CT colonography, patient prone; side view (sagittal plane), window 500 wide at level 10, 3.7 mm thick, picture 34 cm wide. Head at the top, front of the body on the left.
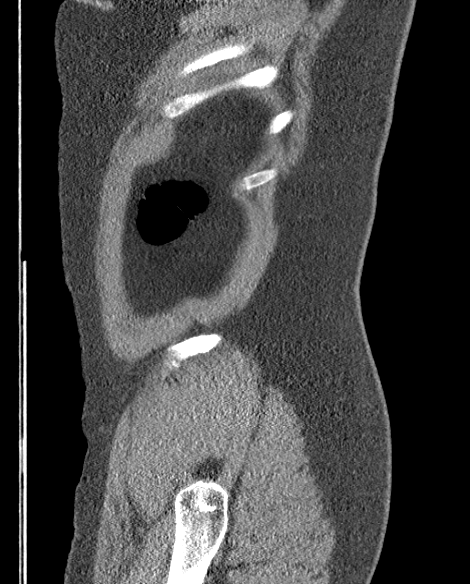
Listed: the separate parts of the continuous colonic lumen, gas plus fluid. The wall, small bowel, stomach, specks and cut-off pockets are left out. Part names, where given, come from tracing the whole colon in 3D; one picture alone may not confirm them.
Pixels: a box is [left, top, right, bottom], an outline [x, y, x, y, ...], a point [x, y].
The plane lies 13 cm left of the midline. The open lumen of the colon shows in one place.
| Part | Place | Width | Content |
| --- | --- | --- | --- |
| transverse colon | [139, 185, 203, 243] | 2.9 cm | gas-filled, no fluid |